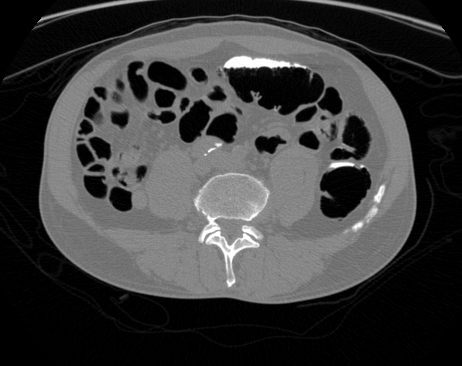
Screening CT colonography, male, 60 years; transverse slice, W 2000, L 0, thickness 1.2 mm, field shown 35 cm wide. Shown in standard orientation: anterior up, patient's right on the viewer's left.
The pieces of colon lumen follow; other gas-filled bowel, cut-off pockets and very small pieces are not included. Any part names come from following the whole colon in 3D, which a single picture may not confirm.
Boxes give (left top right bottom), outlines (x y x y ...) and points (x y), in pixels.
The fluid lies against the front wall of the bowel, so the patient is prone (face down).
The slice lies at the top of the iliac crests. Colon lumen: 3 pieces.
Colon, on the patient's left, at outline (236 56 303 65 308 82 312 81 314 74 318 75 322 80 322 90 315 100 300 103 284 114 279 111 280 104 274 104 271 108 259 104 262 95 258 90 251 89 252 99 245 101 230 83 230 69 223 66): 3.3 cm wide, fluid fills about 20%, contrast-tagged, about 1090 HU, up to 11 mm deep, fluid at (223 56 303 70). Colon, on the patient's left, at (321 167 370 217): 2.8 cm wide, gas-filled; some tagged residue lies along the wall. Colon, on the patient's left, at outline (352 116 356 117 362 122 361 123 366 130 368 135 368 145 366 151 363 155 360 155 359 158 351 155 346 158 332 158 331 154 335 149 343 149 343 152 346 151 352 154 354 154 357 149 354 146 344 142 343 138 348 120): 1.7 cm wide, gas-filled, no fluid.